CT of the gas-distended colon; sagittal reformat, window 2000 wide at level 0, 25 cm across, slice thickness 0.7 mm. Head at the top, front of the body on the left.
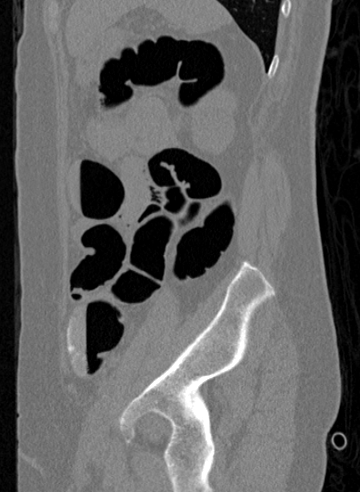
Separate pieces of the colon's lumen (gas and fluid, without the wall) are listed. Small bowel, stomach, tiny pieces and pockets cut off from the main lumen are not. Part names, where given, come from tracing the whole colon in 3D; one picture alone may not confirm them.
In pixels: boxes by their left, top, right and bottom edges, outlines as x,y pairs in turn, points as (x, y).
The fluid lies against the front wall of the bowel, so the patient is prone.
The plane lies 7 cm left of the midline. The open lumen of the colon shows in 4 places.
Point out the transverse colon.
(l=65, t=161, r=123, b=218), 3.5 cm wide, fluid fills about 25%, not tagged, about 50 HU, up to 12 mm deep, fluid at (l=65, t=161, r=81, b=209); stretch from the descending colon to the transverse colon, outline (162,36,211,44,223,65,220,81,192,103,182,103,179,96,182,83,198,79,180,78,183,61,179,59,170,78,154,84,134,83,129,78,123,83,131,89,131,95,117,104,106,105,106,96,96,90,101,81,95,76,110,59,120,59,123,50,131,49,137,55,140,44,148,40,156,43), 2.8 cm wide, almost all gas.
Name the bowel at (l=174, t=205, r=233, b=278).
Descending colon, 2.9 cm wide, gas-filled, no fluid.
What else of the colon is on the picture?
Sigmoid-descending junction, (l=63, t=302, r=123, b=376), 3.5 cm wide, fluid fills about 45%, about 150 HU, up to 19 mm deep, fluid at (l=63, t=305, r=89, b=376).